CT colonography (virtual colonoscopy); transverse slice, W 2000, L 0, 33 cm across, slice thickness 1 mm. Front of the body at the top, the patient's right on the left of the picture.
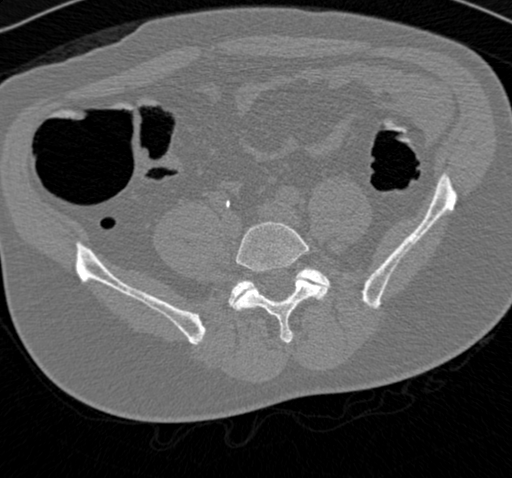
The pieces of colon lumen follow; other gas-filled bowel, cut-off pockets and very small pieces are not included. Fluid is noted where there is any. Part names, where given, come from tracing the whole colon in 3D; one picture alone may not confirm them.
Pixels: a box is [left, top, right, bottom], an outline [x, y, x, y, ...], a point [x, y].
The fluid lies against the anterior wall of the bowel, so the patient is prone (lying on the front).
Height: about 2 cm below the iliac crests. The open lumen of the colon shows in 3 places.
1. Cecum near the ascending colon, on the patient's right: [33, 110, 132, 203]; 5.3 cm wide; under 5% fluid, tagged bright, near 230 HU, up to 7 mm deep, fluid at [45, 110, 79, 120].
2. Cecum, on the patient's right: [140, 99, 173, 158]; 1.8 cm wide; about 10% fluid, up to 6 mm deep, fluid at [141, 99, 158, 107].
3. Junction of the sigmoid and descending colon, on the patient's left: [371, 122, 418, 189]; 2.5 cm wide; about 5% fluid, contrast-tagged, about 370 HU, up to 7 mm deep, fluid at [387, 122, 403, 132].